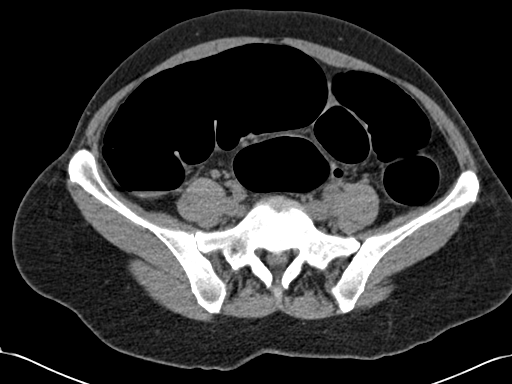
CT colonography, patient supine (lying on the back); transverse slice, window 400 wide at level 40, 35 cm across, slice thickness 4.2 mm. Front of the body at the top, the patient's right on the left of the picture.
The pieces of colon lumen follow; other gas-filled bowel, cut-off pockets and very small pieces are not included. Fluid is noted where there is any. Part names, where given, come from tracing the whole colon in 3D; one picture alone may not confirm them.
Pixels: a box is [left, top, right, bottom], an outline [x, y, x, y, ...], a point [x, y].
Level: about 4 cm below the top of the iliac crests. 5 separate pieces of colon lumen.
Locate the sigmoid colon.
Near the midline, [234, 138, 327, 190], 3.5 cm wide; on the patient's left, [315, 108, 367, 162], 2.7 cm wide.
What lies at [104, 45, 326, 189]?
Ascending colon, 5.8 cm wide.
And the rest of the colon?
Transverse colon, on the patient's left, outline [348, 73, 374, 75, 397, 87, 424, 116, 428, 126, 426, 140, 420, 146, 403, 148, 391, 158, 382, 159, 374, 148, 369, 123, 337, 95, 335, 82], 3.6 cm wide.
Junction of the sigmoid and descending colon, on the patient's left, [385, 158, 437, 203], 2.9 cm wide.